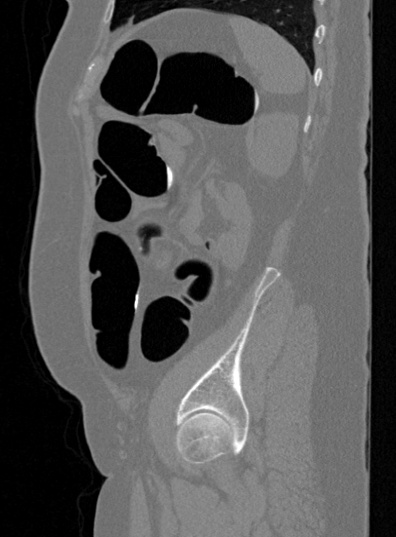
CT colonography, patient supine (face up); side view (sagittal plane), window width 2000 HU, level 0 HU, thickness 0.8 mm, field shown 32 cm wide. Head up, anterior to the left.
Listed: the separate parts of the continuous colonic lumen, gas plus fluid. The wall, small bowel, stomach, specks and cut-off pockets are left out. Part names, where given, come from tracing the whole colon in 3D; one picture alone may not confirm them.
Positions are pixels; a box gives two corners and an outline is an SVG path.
The plane lies 9 cm left of the midline. 8 separate pieces of colon lumen.
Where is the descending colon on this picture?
Descending colon running into the splenic flexure, x1=100 y1=40 x2=156 y2=115, 3.9 cm wide, filled with gas; x1=144 y1=53 x2=258 y2=124, 4.3 cm wide, a little fluid, tagged (440 HU), up to 5 mm deep, fluid at x1=253 y1=93 x2=258 y2=110; x1=144 y1=228 x2=156 y2=238, 0.6 cm wide, no fluid; descending colon near the sigmoid colon, outline M187 262H199L204 264L209 269V286L205 295L201 299H195L192 297L189 290L196 279L199 277L197 274L191 273L184 278H179L176 275L177 270L180 266Z, 1.4 cm wide, gas-filled, no fluid.
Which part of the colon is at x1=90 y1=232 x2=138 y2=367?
Sigmoid colon, 3.6 cm wide, gas-filled; some tagged residue lies along the wall.
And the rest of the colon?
Transverse colon, outline M95 160H98L116 179L130 198L129 210L118 220H107L96 210V193L102 183V179L107 174H100L96 171L94 168Z, 2.8 cm wide, no fluid.
Transverse colon, outline M109 121L134 125L150 135L146 144L154 147L155 155L169 167L172 174L168 188L153 196L136 193L102 159L98 148L99 136L103 125Z, 3.8 cm wide, a little fluid, tagged (920 HU), up to 6 mm deep, fluid at x1=166 y1=167 x2=172 y2=188.
Sigmoid-descending junction, x1=141 y1=296 x2=189 y2=361, 3.5 cm wide, gas only.